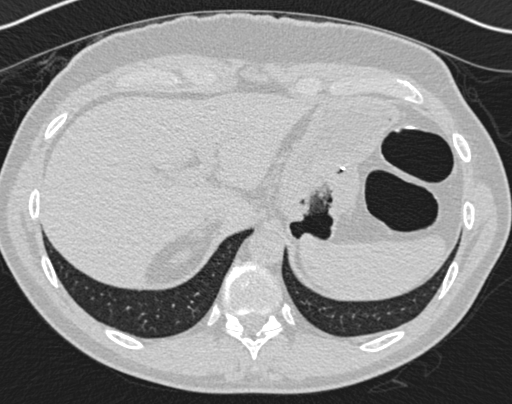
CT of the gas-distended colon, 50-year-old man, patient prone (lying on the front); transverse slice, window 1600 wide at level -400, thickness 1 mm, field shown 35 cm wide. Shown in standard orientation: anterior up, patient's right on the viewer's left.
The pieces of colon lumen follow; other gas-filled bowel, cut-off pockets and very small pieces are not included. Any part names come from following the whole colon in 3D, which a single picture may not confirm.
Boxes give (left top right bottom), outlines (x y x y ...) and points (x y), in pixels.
The slice lies about 20 cm above the iliac crests. Colon lumen: 2 pieces.
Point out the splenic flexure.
Descending colon running into the splenic flexure, on the patient's left, (365 171 437 230), 3.3 cm wide, no fluid; on the patient's left, (382 125 452 181), 3.2 cm wide, under 5% fluid, contrast-tagged, about 350 HU, up to 3 mm deep, fluid at (402 125 416 129).